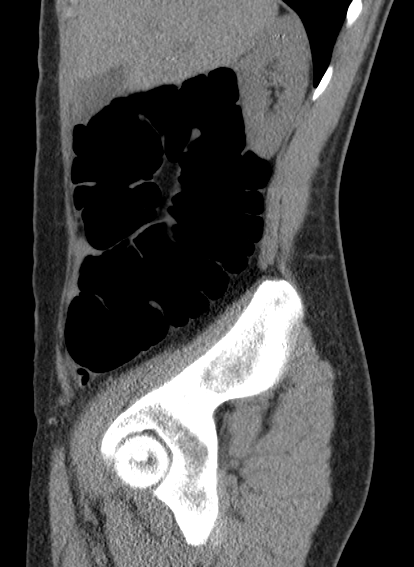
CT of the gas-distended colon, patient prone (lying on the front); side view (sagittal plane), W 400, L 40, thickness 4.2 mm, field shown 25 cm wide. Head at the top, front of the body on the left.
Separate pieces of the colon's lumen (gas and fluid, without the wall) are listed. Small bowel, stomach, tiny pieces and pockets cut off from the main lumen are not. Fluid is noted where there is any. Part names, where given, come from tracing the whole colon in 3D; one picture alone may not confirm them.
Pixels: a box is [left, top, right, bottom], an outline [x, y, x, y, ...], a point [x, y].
The plane lies 6 cm right of the midline. 2 separate pieces of colon lumen.
| Part | Place | Width |
| --- | --- | --- |
| cecum near the ascending colon | outline [153, 227, 169, 243, 219, 268, 225, 279, 221, 293, 212, 297, 199, 287, 196, 291, 206, 305, 196, 314, 187, 314, 181, 323, 172, 322, 162, 303, 147, 297, 146, 305, 166, 324, 162, 337, 108, 369, 94, 370, 88, 363, 83, 365, 68, 346, 67, 326, 74, 300, 82, 294, 90, 295, 108, 314, 113, 313, 103, 295, 80, 286, 86, 264, 118, 247, 136, 253, 144, 263, 147, 257, 136, 240] | 3.4 cm |
| stretch from the transverse colon to the ascending colon | outline [219, 69, 233, 77, 232, 104, 242, 135, 238, 155, 250, 153, 268, 171, 261, 186, 241, 189, 260, 197, 260, 211, 241, 214, 261, 223, 257, 239, 242, 235, 251, 244, 242, 253, 242, 266, 230, 270, 221, 259, 190, 247, 179, 231, 186, 225, 171, 211, 175, 197, 189, 192, 181, 180, 182, 163, 203, 138, 202, 128, 189, 125, 172, 159, 166, 129, 139, 106, 135, 118, 156, 137, 159, 163, 149, 178, 136, 176, 124, 187, 136, 191, 153, 184, 159, 199, 139, 204, 143, 215, 154, 212, 152, 218, 106, 246, 94, 246, 84, 218, 88, 207, 77, 206, 76, 192, 102, 183, 73, 178, 80, 156, 76, 128, 88, 128, 116, 101, 135, 101, 164, 88, 180, 92, 197, 77, 207, 83] | 4.1 cm |